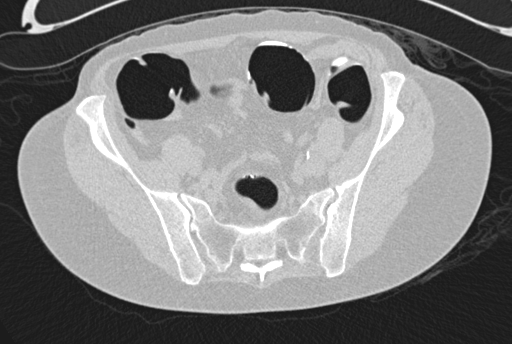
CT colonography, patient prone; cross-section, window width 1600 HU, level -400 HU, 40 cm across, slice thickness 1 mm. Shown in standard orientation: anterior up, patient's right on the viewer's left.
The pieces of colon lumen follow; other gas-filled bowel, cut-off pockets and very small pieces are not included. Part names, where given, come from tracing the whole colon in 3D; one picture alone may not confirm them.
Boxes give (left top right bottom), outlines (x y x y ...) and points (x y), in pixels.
Height: about 6 cm below the iliac crests. Colon lumen: 4 pieces.
Transverse colon, on the patient's right, at (117 54 197 118): 3.8 cm wide, gas only. Sigmoid colon, near the midline, at (237 177 276 207): 1.9 cm wide, no fluid. Transverse colon, near the midline, at (249 41 314 111): 3.9 cm wide, under 5% fluid, tagged (990 HU), up to 5 mm deep, fluid at (261 41 287 46). Sigmoid-descending junction, on the patient's left, at (328 66 370 121): 2.6 cm wide, filled with gas.